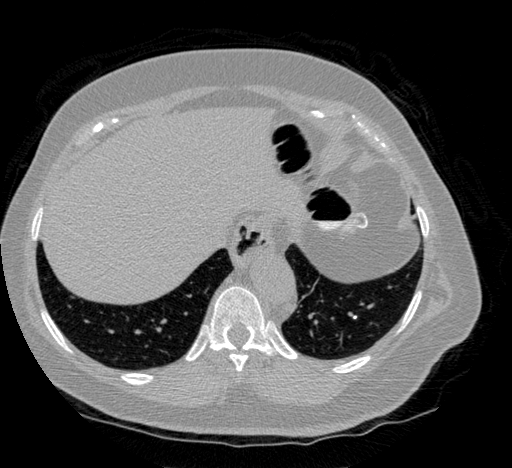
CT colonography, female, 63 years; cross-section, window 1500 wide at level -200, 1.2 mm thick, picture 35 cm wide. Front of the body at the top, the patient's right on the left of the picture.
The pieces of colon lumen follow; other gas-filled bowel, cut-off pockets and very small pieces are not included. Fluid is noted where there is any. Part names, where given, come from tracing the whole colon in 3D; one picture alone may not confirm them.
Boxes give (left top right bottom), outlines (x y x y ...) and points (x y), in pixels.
Patient supine (face up): fluid settles along the posterior wall.
Height: about 17 cm above the iliac crests. The open lumen of the colon shows in 2 places.
1. Loop of colon, on the patient's left: outline (286 125 292 125 297 129 297 133 305 143 304 149 309 153 309 157 303 165 296 170 289 172 286 172 282 168 283 164 287 162 288 159 280 160 278 157 279 150 277 148 289 139 287 137 276 143 274 143 273 140 275 132); 1.5 cm wide.
2. Loop of colon, on the patient's left: outline (325 188 327 189 324 191 325 192 333 191 349 207 349 213 342 219 341 223 332 229 321 227 312 216 317 210 312 210 307 206 310 201 319 194 312 194 315 191); 2.0 cm wide; 15% of it is fluid, tagged (320 HU), up to 7 mm deep, fluid at (316 220 342 229).